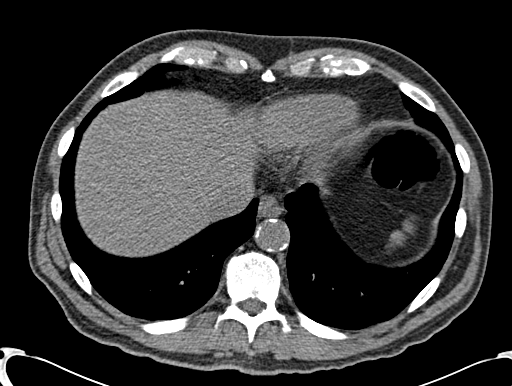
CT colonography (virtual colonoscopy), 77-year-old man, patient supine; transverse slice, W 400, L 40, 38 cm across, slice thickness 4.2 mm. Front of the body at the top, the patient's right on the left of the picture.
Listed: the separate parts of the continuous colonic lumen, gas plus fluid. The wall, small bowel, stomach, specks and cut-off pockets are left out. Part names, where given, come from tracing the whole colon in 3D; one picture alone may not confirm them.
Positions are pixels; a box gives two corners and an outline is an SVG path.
Height: about 22 cm above the top of the iliac crests. One piece of colon lumen.
Colon, on the patient's left, at x1=375 y1=134 x2=435 y2=188: 3.1 cm wide, no fluid.
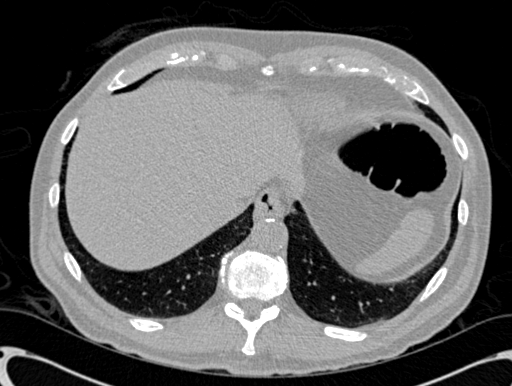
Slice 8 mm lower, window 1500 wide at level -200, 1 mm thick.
One piece of colon lumen.
Colon, on the patient's left, at x1=340 y1=124 x2=445 y2=196: 3.9 cm wide, filled with gas.
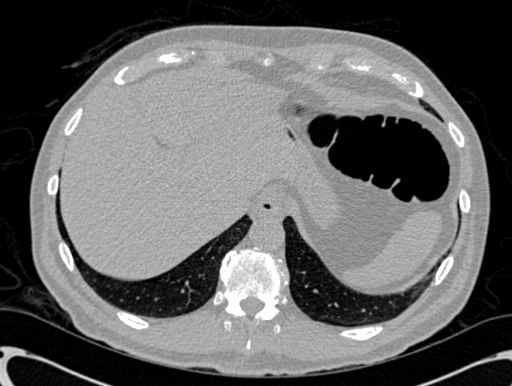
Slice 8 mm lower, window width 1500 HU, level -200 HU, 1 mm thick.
The open lumen of the colon shows in one place.
Colon, on the patient's left, at x1=308 y1=115 x2=448 y2=201: 4.1 cm wide, no fluid.